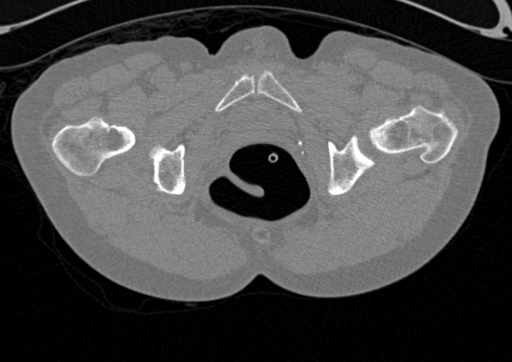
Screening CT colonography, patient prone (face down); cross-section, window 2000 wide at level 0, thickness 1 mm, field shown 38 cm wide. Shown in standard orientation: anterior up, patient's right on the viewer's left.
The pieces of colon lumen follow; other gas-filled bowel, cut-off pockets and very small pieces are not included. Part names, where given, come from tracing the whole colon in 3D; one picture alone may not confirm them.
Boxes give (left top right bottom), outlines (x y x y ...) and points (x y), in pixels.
Level: about 15 cm below the top of the iliac crests. The open lumen of the colon shows in one place.
Rectum near the sigmoid colon, across the midline, at outline (258 144 285 151 309 190 304 204 279 218 240 214 216 203 210 193 211 184 224 177 253 197 264 196 265 191 259 184 244 180 230 167 238 150): 3.2 cm wide, no fluid.